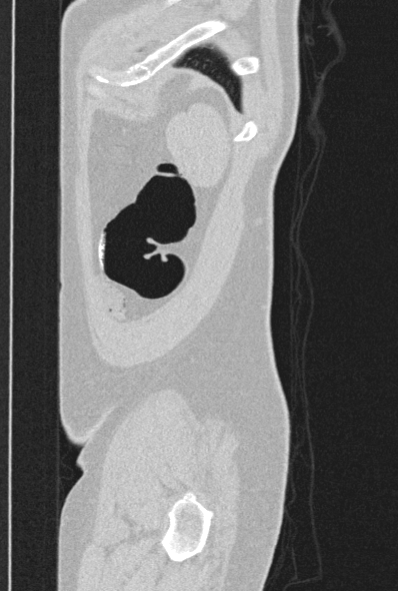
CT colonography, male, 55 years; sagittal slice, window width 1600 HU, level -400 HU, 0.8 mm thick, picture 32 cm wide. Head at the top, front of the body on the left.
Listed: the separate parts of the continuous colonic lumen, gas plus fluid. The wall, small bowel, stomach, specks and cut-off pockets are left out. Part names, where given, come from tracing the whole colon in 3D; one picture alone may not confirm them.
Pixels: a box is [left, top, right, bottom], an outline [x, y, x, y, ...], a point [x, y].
Patient prone (face down): fluid settles along the front wall.
The plane lies 16 cm left of the midline. 2 separate pieces of colon lumen.
| Part | Place | Width | Content |
| --- | --- | --- | --- |
| descending colon | [99, 176, 194, 297] | 4.7 cm | under 5% fluid, tagged bright, near 230 HU, up to 6 mm deep, fluid at [99, 231, 105, 262] |
| descending colon | [158, 164, 176, 173] | 0.8 cm | gas only |